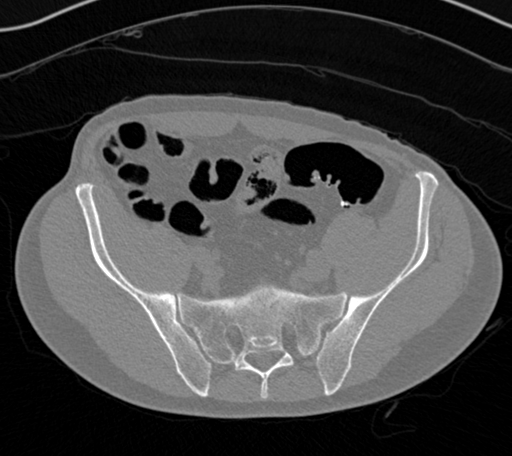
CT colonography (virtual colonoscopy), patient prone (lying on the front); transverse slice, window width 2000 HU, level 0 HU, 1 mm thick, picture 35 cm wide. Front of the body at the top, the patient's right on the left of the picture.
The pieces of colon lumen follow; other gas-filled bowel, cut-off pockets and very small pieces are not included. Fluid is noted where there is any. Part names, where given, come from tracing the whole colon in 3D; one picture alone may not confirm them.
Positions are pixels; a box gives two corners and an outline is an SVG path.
The slice lies about 7 cm below the iliac crests. One piece of colon lumen.
1. Sigmoid colon, on the patient's left: outline M316 143L346 145L380 168L382 179L368 201L361 202L359 196L354 202L344 200L338 188L341 180L337 178L331 183V173H327L323 180L316 168L310 173L312 185L291 183L285 169L286 156L294 148Z; 2.7 cm wide; gas, with bright residue at its wall.